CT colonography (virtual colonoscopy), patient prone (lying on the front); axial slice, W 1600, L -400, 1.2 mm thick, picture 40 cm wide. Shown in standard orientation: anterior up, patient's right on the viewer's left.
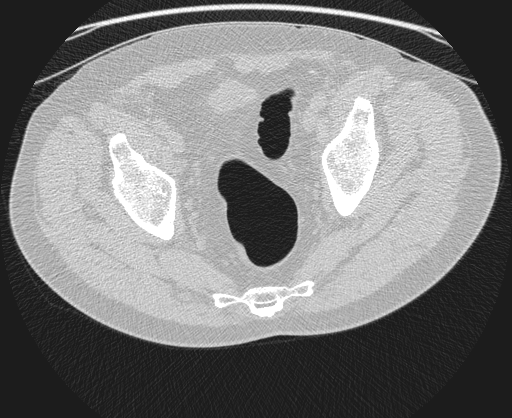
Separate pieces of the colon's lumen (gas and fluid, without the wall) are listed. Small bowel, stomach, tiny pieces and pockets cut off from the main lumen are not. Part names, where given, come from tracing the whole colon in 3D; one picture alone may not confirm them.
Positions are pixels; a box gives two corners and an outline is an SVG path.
Level: about 12 cm below the iliac crests. 2 separate pieces of colon lumen.
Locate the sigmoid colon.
Near the midline, x1=258 y1=90 x2=292 y2=158, 2.3 cm wide, gas-filled, no fluid.
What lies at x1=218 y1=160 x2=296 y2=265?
Upper rectum or lowest sigmoid colon, 5.2 cm wide, no fluid.
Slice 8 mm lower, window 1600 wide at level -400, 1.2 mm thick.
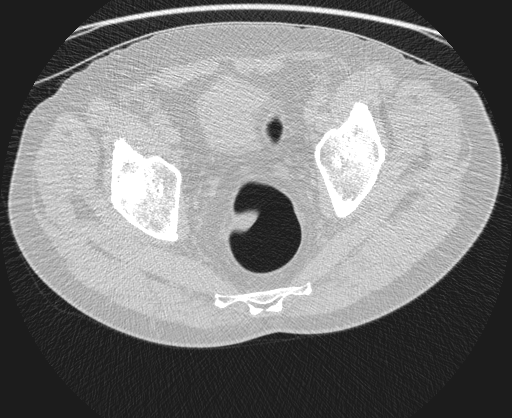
The open lumen of the colon shows in 2 places.
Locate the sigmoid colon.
Near the midline, x1=269 y1=121 x2=281 y2=139, 0.9 cm wide, no fluid.
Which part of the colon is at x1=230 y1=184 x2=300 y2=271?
Upper rectum or lowest sigmoid colon, 3.9 cm wide, gas-filled, no fluid.
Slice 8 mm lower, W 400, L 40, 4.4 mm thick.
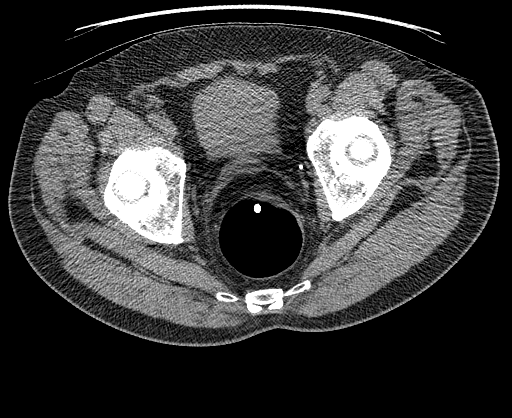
One piece of colon lumen.
1. Rectum near the sigmoid colon, near the midline: x1=220 y1=205 x2=300 y2=275; 4.7 cm wide; gas, with bright residue at its wall.